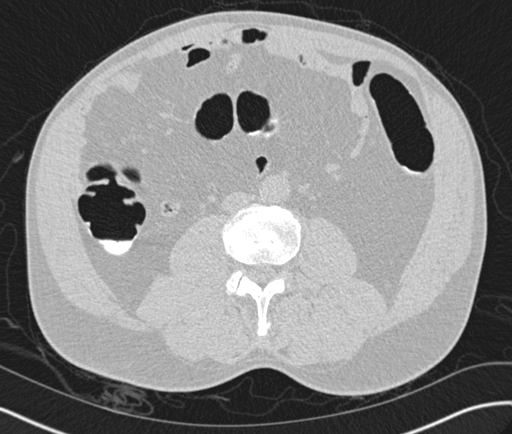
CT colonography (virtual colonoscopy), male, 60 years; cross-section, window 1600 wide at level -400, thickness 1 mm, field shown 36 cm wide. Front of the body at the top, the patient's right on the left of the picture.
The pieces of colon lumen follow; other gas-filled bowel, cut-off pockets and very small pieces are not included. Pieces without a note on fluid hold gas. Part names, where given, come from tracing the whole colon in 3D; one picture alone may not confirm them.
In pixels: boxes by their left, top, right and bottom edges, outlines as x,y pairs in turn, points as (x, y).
The fluid lies against the posterior wall of the bowel, so the patient is supine (face up).
The slice lies about 3 cm above the top of the iliac crests. The open lumen of the colon shows in 4 places.
| Part | Side | Place | Width | Content |
| --- | --- | --- | --- | --- |
| loop of colon | on the patient's right | outline (98,166,113,172,115,183,133,192,132,196,122,198,126,206,139,203,144,209,141,223,134,224,136,232,129,247,120,254,105,248,100,238,93,234,91,222,84,220,79,211,80,197,93,197,96,194,88,187,110,182,107,177,88,177,89,171) | 3.0 cm | about 10% fluid, tagged bright, near 740 HU, up to 12 mm deep, fluid at (l=100, t=238, r=131, b=254) |
| loop of colon | on the patient's right | (l=196, t=94, r=232, b=138) | 2.4 cm | gas |
| loop of colon | near the midline | (l=237, t=91, r=269, b=131) | 2.2 cm | gas |
| loop of colon | on the patient's left | outline (379,74,389,75,404,87,414,100,424,127,430,134,432,158,419,174,410,173,394,153,370,91,372,79) | 2.8 cm | a little fluid, tagged (250 HU), fluid at (l=406, t=167, r=420, b=174) |